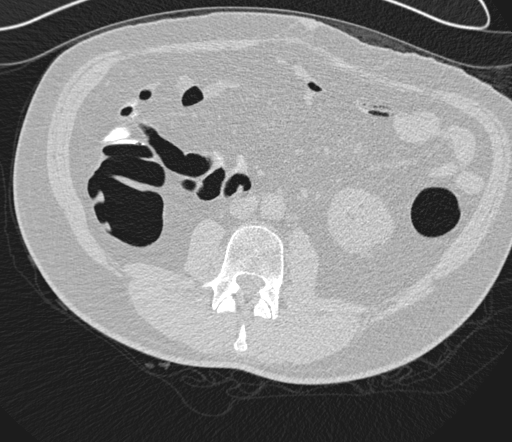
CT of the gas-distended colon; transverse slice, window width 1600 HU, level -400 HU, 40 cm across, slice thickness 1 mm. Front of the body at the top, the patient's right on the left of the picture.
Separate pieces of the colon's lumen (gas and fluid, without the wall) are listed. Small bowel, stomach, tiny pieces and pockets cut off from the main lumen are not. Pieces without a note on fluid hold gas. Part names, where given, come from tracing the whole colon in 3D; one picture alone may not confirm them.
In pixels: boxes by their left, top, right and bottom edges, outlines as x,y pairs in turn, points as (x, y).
Position: prone (lying on the front), as the fluid layers on the anterior side.
Height: about 6 cm above the top of the iliac crests. Colon lumen: 2 pieces.
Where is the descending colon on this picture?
On the patient's left, (l=411, t=188, r=459, b=236), 3.6 cm wide.
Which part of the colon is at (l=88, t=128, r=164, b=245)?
Ascending colon near the cecum, 4.1 cm wide, about 5% fluid, tagged (640 HU), up to 15 mm deep, fluid at (l=105, t=128, r=143, b=146).
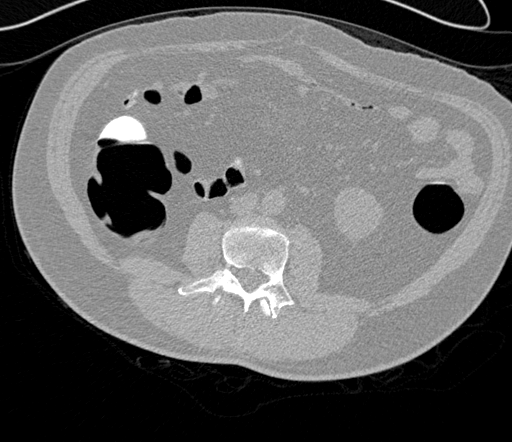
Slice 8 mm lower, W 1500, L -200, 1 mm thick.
Colon lumen: 2 pieces.
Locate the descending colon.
On the patient's left, (l=413, t=181, r=463, b=232), 3.6 cm wide.
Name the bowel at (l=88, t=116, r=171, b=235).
Ascending colon near the cecum, 4.7 cm wide, 15% of it is fluid, tagged bright, near 780 HU, up to 23 mm deep, fluid at (l=99, t=116, r=149, b=145).
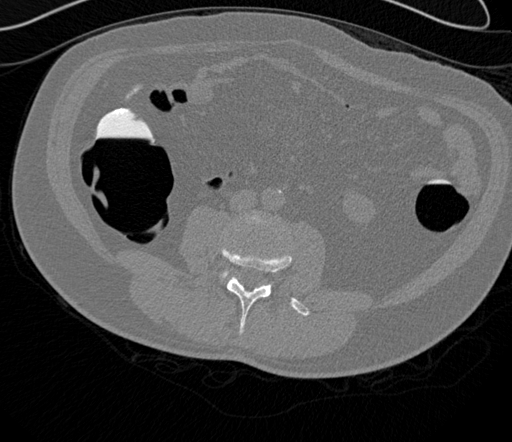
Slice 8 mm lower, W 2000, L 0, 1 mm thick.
The open lumen of the colon shows in 2 places.
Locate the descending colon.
On the patient's left, (l=416, t=179, r=468, b=231), 3.5 cm wide, about 5% fluid, tagged bright, near 570 HU, up to 5 mm deep, fluid at (l=427, t=179, r=449, b=185).
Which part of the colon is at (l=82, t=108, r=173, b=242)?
Stretch from the ascending colon to the cecum, 5.5 cm wide, 15% of it is fluid, tagged bright, near 760 HU, up to 27 mm deep, fluid at (l=96, t=108, r=152, b=141).